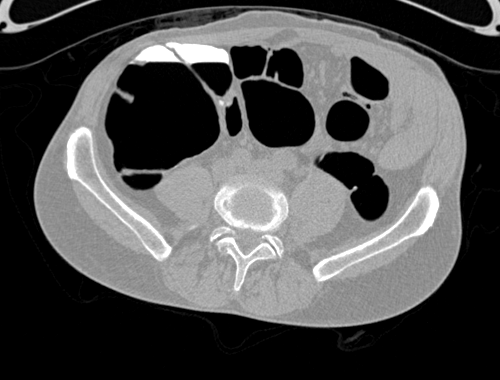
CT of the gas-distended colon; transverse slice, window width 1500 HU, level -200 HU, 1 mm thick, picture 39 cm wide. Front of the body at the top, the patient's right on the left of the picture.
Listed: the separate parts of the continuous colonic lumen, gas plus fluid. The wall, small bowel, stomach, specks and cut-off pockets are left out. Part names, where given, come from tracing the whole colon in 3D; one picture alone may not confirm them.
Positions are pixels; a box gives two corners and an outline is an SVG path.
Position: prone, as the fluid layers on the anterior side.
The slice lies about 2 cm below the top of the iliac crests. The open lumen of the colon shows in 4 places.
Loop of colon, on the patient's right, at x1=105 y1=43 x2=231 y2=170: 6.5 cm wide, fluid fills about 15%, tagged bright, near 780 HU, up to 18 mm deep, fluid at x1=131 y1=43 x2=228 y2=65. Loop of colon, on the patient's right, at x1=123 y1=174 x2=160 y2=188: 1.1 cm wide, filled with gas. Loop of colon, near the midline, at x1=241 y1=80 x2=314 y2=146: 4.6 cm wide, no fluid. Loop of colon, on the patient's left, at outline M348 152L367 159L373 166L371 175L378 176L387 188L386 206L378 217L364 218L351 199L358 186L355 184L349 188L320 167L316 161L319 163L327 154Z: 2.6 cm wide, gas-filled, no fluid.